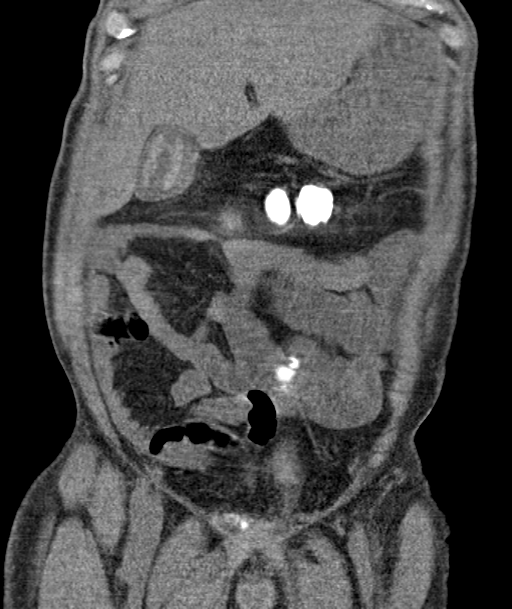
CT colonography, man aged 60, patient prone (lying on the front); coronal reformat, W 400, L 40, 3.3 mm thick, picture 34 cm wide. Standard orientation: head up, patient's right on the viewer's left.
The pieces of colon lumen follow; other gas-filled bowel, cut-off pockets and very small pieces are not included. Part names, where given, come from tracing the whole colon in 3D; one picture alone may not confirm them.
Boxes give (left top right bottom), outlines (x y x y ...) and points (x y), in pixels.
The open lumen of the colon shows in 2 places.
| Part | Side | Place | Width | Content |
| --- | --- | --- | --- | --- |
| transverse colon | near the midline | (266 190 289 222) | 1.5 cm | filled with fluid, tagged bright, near 920 HU |
| transverse colon | on the patient's left | (297 187 332 224) | 2.2 cm | fluid-filled, almost no gas, contrast-tagged, about 960 HU |